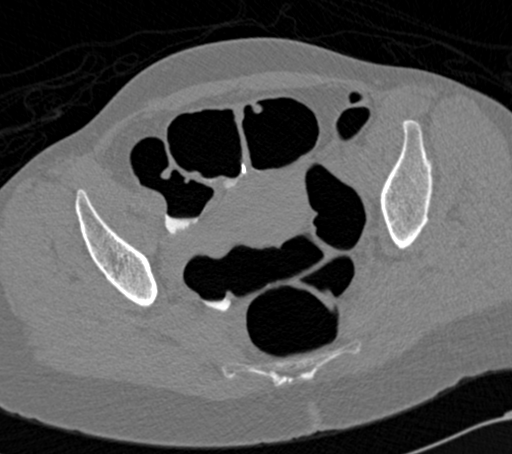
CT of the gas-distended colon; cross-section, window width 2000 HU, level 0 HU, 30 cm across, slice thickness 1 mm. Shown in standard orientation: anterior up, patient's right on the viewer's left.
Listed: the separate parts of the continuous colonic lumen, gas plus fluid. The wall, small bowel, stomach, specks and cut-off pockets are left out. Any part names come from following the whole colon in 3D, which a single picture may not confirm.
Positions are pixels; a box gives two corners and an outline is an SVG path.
Position: supine, as the fluid layers on the posterior side.
Level: about 10 cm below the iliac crests. The open lumen of the colon shows in 8 places.
1. Colon, on the patient's right: outline M146 138H156L162 142L167 165L159 173L161 179L168 180L175 170L183 177L185 184L191 180L212 190L197 221L174 233L166 226V198L160 191L142 184L132 165L131 153L134 147Z; 2.1 cm wide; about 15% fluid, contrast-tagged, about 730 HU, up to 12 mm deep, fluid at x1=166 y1=214 x2=198 y2=233.
2. Colon, on the patient's right: x1=168 y1=110 x2=240 y2=185; 3.6 cm wide; fluid fills about 5%, contrast-tagged, about 270 HU, up to 6 mm deep, fluid at x1=209 y1=175 x2=235 y2=185.
3. Colon, near the midline: outline M299 236L311 242L322 256L290 276L266 282L244 294L226 289L225 310L205 304L185 281V268L196 257L220 260L239 246L280 249L285 242Z; 2.6 cm wide; fluid fills about 5%, tagged (800 HU), up to 9 mm deep, fluid at x1=202 y1=296 x2=228 y2=310.
4. Colon, near the midline: x1=243 y1=98 x2=317 y2=168; 3.4 cm wide; gas only.
5. Colon, near the midline: x1=247 y1=286 x2=336 y2=355; 3.8 cm wide; filled with gas.
6. Colon: outline M342 257L350 260L353 267V273L348 284L339 294L335 295L328 287L319 289L315 285L303 280L305 277L313 274L333 260Z; 1.7 cm wide; no fluid.
7. Colon, on the patient's left: x1=306 y1=165 x2=364 y2=248; 2.7 cm wide; gas only.
8. Colon, on the patient's left: x1=337 y1=108 x2=368 y2=138; 1.3 cm wide; gas-filled, no fluid.